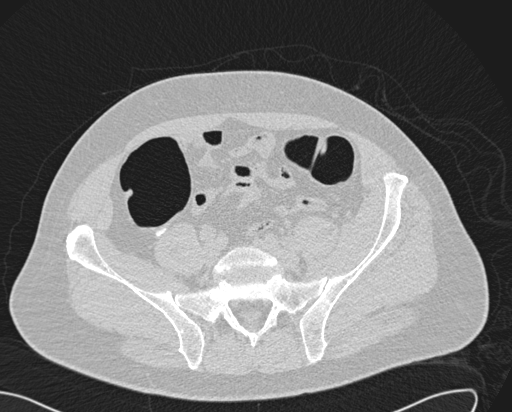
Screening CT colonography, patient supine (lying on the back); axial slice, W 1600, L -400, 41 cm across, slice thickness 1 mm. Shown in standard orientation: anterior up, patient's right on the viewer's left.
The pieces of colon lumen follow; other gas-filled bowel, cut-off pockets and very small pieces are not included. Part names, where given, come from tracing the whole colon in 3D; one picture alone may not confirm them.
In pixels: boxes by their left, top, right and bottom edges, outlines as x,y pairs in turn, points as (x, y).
Level: about 6 cm below the top of the iliac crests. The open lumen of the colon shows in 3 places.
| Part | Side | Place | Width | Content |
| --- | --- | --- | --- | --- |
| loop of colon | on the patient's right | (l=120, t=137, r=189, b=226) | 4.8 cm | gas-filled, no fluid |
| loop of colon | on the patient's left | (l=285, t=136, r=317, b=167) | 2.0 cm | gas only |
| loop of colon | on the patient's left | (l=312, t=136, r=353, b=183) | 2.6 cm | no fluid |